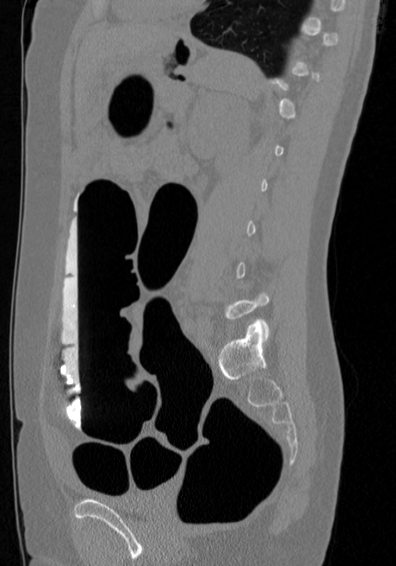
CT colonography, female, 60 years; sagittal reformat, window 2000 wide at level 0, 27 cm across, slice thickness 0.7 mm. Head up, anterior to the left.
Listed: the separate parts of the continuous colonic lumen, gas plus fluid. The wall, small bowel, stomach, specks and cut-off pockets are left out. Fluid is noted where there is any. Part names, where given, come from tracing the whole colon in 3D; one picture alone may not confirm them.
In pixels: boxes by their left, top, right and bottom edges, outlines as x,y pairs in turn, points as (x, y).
The fluid lies against the anterior wall of the bowel, so the patient is prone.
The plane lies 3 cm left of the midline. Colon lumen: 7 pieces.
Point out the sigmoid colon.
(l=73, t=443, r=128, b=495), 3.0 cm wide; (l=131, t=437, r=181, b=489), 2.8 cm wide; (l=138, t=184, r=196, b=289), 3.2 cm wide; outline (155,298,167,301,182,334,211,371,212,386,199,413,197,436,185,449,173,445,166,433,157,429,155,422,162,406,160,384,157,375,140,361,144,312), 3.5 cm wide.
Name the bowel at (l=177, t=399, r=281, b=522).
Rectum near the sigmoid colon, 5.3 cm wide.
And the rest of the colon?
Transverse colon, (l=60, t=180, r=156, b=443), 4.4 cm wide, 15% of it is fluid, tagged bright, near 650 HU, up to 16 mm deep, fluid at (l=60, t=199, r=83, b=430).
Transverse colon, (l=109, t=76, r=152, b=135), 2.7 cm wide.